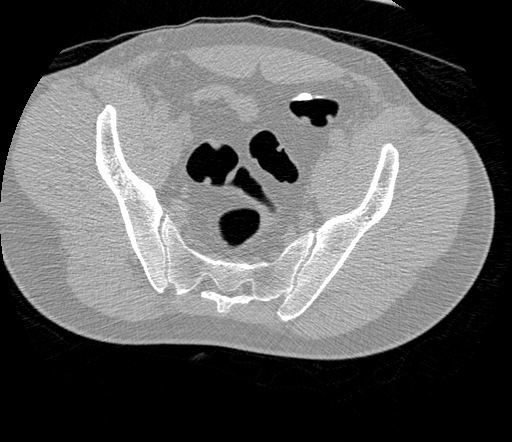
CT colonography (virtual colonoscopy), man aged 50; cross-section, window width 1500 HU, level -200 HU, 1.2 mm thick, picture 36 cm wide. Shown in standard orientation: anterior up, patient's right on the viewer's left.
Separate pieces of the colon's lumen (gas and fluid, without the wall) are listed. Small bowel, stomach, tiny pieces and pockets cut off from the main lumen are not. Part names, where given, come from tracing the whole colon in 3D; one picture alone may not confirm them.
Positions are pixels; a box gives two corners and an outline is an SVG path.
Patient prone: fluid settles along the front wall.
Height: about 9 cm below the iliac crests. 5 separate pieces of colon lumen.
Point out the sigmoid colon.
On the patient's right, x1=187 y1=143 x2=237 y2=184, 2.0 cm wide, filled with gas; sigmoid colon near the rectum, near the midline, outline M240 168H242L243 170L245 169L248 173V176L257 185L260 186V193L263 196L262 198L252 196L239 184H234L233 181Z, 1.0 cm wide, no fluid; near the midline, outline M263 131H267L273 135L278 143L274 148L275 150L281 152L283 149L287 158L295 167L297 175L292 182L287 180L280 181L272 173L263 168L258 159L252 155L250 142L257 134Z, 1.7 cm wide, gas only; on the patient's left, outline M303 93L325 95L330 101L337 105L336 112L334 114L327 113L324 117L326 122L323 125L313 124L311 121L312 119L308 115H297L291 109L290 104L297 95Z, 1.6 cm wide, fluid fills about 20%, tagged bright, near 1220 HU, up to 6 mm deep, fluid at x1=293 y1=93 x2=329 y2=101.
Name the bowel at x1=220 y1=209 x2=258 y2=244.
Upper rectum or lowest sigmoid colon, 2.1 cm wide, gas only.